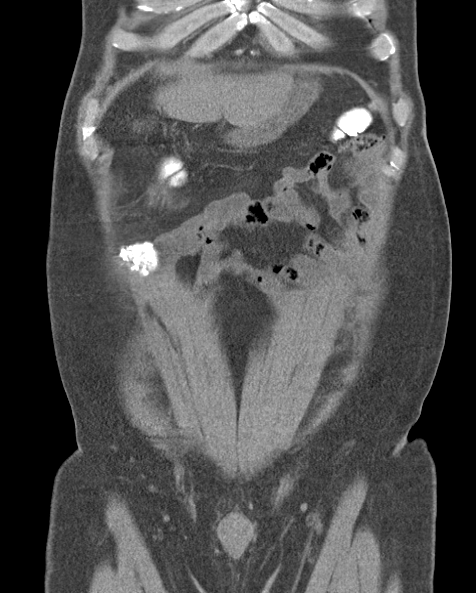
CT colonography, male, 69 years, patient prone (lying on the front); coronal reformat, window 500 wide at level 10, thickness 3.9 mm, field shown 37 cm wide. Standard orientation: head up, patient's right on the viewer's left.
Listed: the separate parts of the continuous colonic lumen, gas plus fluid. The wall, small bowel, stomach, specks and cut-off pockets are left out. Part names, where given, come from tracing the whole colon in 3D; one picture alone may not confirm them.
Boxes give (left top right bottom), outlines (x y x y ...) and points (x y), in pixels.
The open lumen of the colon shows in 3 places.
1. Colon, on the patient's right: (122 242 158 276); 2.2 cm wide; fluid-filled, almost no gas, tagged bright, near 240 HU.
2. Colon, on the patient's right: outline (169 161 174 161 176 163 181 164 180 169 178 171 183 172 183 175 177 179 177 184 172 183 172 178 177 173 176 171 168 175 164 175 162 172 162 167); 1.0 cm wide; fluid-filled, almost no gas, tagged (350 HU).
3. Colon, on the patient's left: (333 109 372 137); 1.8 cm wide; filled with fluid, tagged bright, near 530 HU.